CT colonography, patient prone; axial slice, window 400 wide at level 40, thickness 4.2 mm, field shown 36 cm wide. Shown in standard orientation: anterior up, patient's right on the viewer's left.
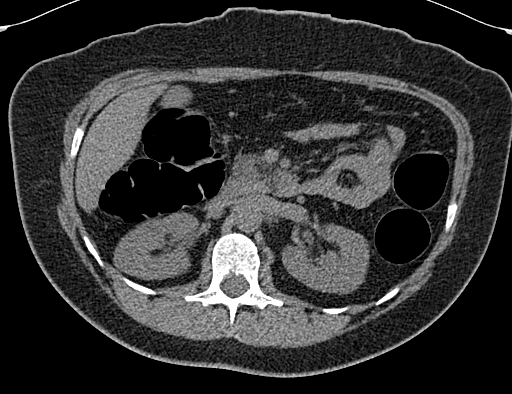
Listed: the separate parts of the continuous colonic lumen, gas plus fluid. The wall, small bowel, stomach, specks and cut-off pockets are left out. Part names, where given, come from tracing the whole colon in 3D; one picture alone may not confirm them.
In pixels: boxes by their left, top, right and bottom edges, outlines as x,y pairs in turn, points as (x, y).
Level: about 12 cm above the top of the iliac crests. Colon lumen: 4 pieces.
1. Right colic (hepatic) flexure running into the ascending colon, on the patient's right: outline (144,160,156,163,158,172,168,164,184,173,220,161,223,176,212,195,207,196,202,183,196,180,195,187,201,196,197,201,184,202,173,210,158,208,153,215,138,211,139,219,125,218,101,207,104,193,108,200,112,197,106,186,116,174,126,174,130,190,136,187,136,179,129,169,135,162); 2.8 cm wide; gas-filled, no fluid.
2. Transverse colon near the right colic (hepatic) flexure, on the patient's right: (l=144, t=110, r=212, b=163); 2.7 cm wide; gas-filled, no fluid.
3. Descending colon, on the patient's left: (l=376, t=210, r=428, b=261); 3.4 cm wide; gas-filled, no fluid.
4. Transverse colon, on the patient's left: (l=395, t=155, r=447, b=208); 3.4 cm wide; gas-filled, no fluid.